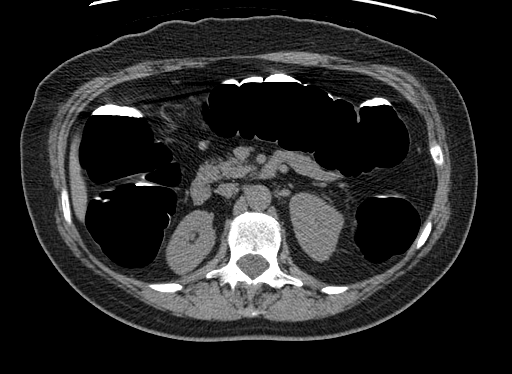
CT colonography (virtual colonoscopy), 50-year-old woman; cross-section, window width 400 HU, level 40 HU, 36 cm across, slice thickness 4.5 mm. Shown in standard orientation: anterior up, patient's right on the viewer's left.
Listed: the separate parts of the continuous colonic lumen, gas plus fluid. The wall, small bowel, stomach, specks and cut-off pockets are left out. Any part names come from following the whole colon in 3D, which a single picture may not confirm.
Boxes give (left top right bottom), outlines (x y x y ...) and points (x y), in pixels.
The fluid lies against the anterior wall of the bowel, so the patient is prone (lying on the front).
The slice lies about 12 cm above the top of the iliac crests. The open lumen of the colon shows in 5 places.
1. Transverse colon running into the hepatic flexure, on the patient's right: (82 105 170 181); 4.6 cm wide; about 10% fluid, contrast-tagged, about 1330 HU, up to 10 mm deep, fluid at (93 105 140 118).
2. Hepatic flexure running into the ascending colon, on the patient's right: (86 185 174 266); 4.5 cm wide; gas, with bright residue at its wall.
3. Hepatic flexure, on the patient's right: (148 165 178 184); 1.2 cm wide; gas-filled, no fluid.
4. Transverse colon, on the patient's left: outline (276 74 291 77 302 87 318 89 333 103 338 100 351 105 356 125 362 122 362 108 390 107 407 135 403 157 394 164 375 164 356 174 345 174 338 167 328 168 318 162 315 149 289 149 277 137 262 138 255 132 246 137 239 128 226 134 212 124 210 96 223 82 265 79); 4.4 cm wide; 5% of it is fluid, contrast-tagged, about 970 HU, fluid at (223 74 297 88).
5. Descending colon, on the patient's left: (357 199 418 260); 3.7 cm wide; gas-filled, no fluid.